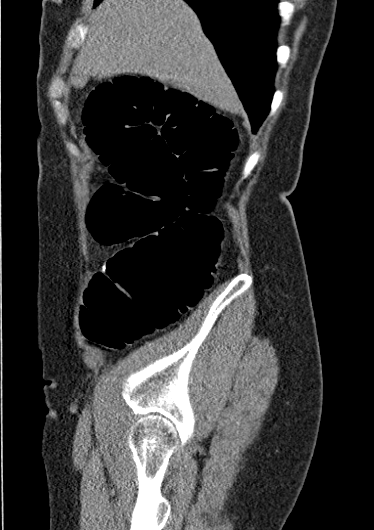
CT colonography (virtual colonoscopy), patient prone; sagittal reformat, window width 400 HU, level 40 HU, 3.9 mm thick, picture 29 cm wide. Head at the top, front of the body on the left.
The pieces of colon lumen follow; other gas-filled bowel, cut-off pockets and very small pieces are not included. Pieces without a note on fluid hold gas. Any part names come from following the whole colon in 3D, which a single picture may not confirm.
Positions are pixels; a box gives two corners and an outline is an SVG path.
The plane lies 10 cm right of the midline. Colon lumen: 4 pieces.
Ascending colon near the cecum at outline M186 212L196 214L209 227L204 216L214 218L221 227V236H216L218 252L213 270L208 272L211 279L198 298L193 304L185 303L184 311L176 307L173 319L160 325L152 323L149 331L129 342L116 336L120 346L87 337L80 314L81 306L94 314L84 300L93 277L100 273L140 310L133 295L109 274L107 263L142 239L158 238L160 231L172 224L190 235L178 222Z: 5.7 cm wide. Stretch from the transverse colon to the ascending colon at outline M127 78L189 96L196 108L200 102L212 108L207 118L230 122L235 141L224 168L213 164L186 171L180 158L190 148L174 151L162 133L179 126L166 123L172 111L154 122V102L149 120L133 102L142 122L122 127L154 129L148 140L160 137L169 151L164 157L173 156L182 173L184 204L156 229L104 243L93 235L88 217L102 187L116 186L121 197L166 199L118 180L109 170L113 161L104 163L103 152L87 138L83 115L91 93Z: 3.7 cm wide. Ascending colon at x1=187 y1=172 x2=222 y2=196: 1.7 cm wide. Ascending colon at x1=190 y1=197 x2=212 y2=211: 1.0 cm wide.